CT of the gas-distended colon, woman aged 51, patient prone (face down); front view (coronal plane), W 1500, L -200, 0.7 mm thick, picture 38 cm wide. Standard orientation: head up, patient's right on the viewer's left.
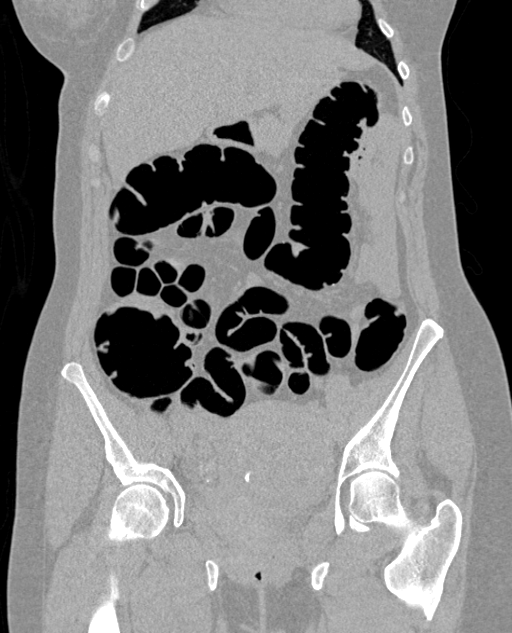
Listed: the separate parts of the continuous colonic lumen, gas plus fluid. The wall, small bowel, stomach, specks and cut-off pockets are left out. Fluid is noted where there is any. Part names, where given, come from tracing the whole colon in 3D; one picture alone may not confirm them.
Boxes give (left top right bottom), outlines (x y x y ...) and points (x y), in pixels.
5 separate pieces of colon lumen.
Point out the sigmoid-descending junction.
On the patient's left, outline (375 299 393 306 393 314 396 317 404 316 405 326 402 329 401 340 390 356 378 367 364 370 357 366 356 348 361 332 380 316 379 314 371 317 365 315 366 306), 2.7 cm wide.
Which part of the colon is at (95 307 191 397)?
Cecum, 4.7 cm wide.
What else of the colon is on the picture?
Transverse colon, on the patient's right, outline (200 145 217 147 221 162 226 159 226 148 250 154 273 179 273 196 268 202 252 206 202 200 200 206 153 231 130 234 118 230 120 212 115 206 111 215 110 208 122 189 147 205 144 196 127 182 130 171 142 164 155 171 153 162 169 156 181 173 184 155), 3.6 cm wide.
Sigmoid colon, near the midline, outline (263 352 272 352 279 358 272 359 274 365 281 373 281 379 276 386 272 386 272 392 270 392 270 389 268 389 272 385 271 384 255 378 251 374 246 374 243 371 245 364 252 372 255 368 257 356), 1.6 cm wide.
Transverse colon near the left colic (splenic) flexure, on the patient's left, outline (345 82 373 92 377 119 368 125 360 118 355 125 361 132 352 138 357 147 341 154 348 157 342 171 348 189 339 197 346 204 339 211 350 219 349 230 340 234 348 243 347 263 336 282 324 280 312 289 268 269 265 259 278 244 288 244 294 258 310 247 289 233 302 229 291 221 292 207 303 205 292 193 295 170 305 167 296 162 295 151 305 147 299 139 310 120 326 124 313 114 320 100 335 101 331 91), 3.5 cm wide.